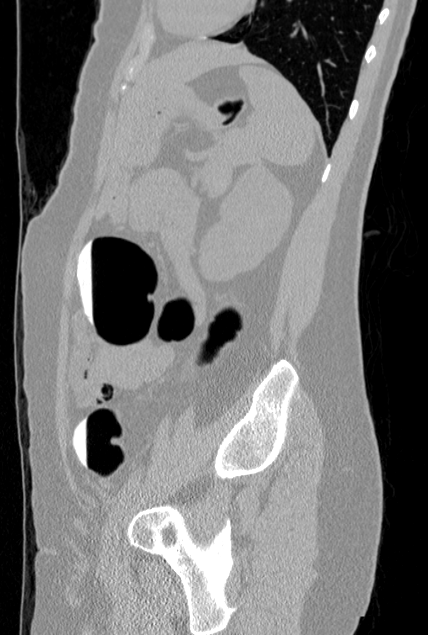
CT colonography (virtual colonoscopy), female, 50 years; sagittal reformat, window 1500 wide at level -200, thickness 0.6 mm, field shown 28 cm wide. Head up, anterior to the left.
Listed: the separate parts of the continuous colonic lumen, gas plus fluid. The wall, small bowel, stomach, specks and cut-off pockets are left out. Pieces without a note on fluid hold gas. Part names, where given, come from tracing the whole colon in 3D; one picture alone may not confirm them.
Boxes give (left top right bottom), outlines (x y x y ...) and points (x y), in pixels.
Patient prone: fluid settles along the front wall.
The plane lies 6 cm left of the midline. 4 separate pieces of colon lumen.
1. Sigmoid colon: (73 409 122 474); 2.4 cm wide; 25% of it is fluid, contrast-tagged, about 690 HU, up to 10 mm deep, fluid at (73 417 88 466).
2. Transverse colon: (77 237 156 344); 4.8 cm wide; 15% of it is fluid, tagged bright, near 650 HU, up to 12 mm deep, fluid at (77 242 94 323).
3. Transverse colon: (158 300 193 341); 2.1 cm wide.
4. Descending colon near the sigmoid colon: outline (228 309 229 311 237 314 240 327 234 330 232 338 228 339 219 345 216 350 214 350 211 358 210 355 209 358 205 359 203 356 206 342 210 336 209 329 211 324 216 320 216 317 219 314 227 311); 1.5 cm wide.